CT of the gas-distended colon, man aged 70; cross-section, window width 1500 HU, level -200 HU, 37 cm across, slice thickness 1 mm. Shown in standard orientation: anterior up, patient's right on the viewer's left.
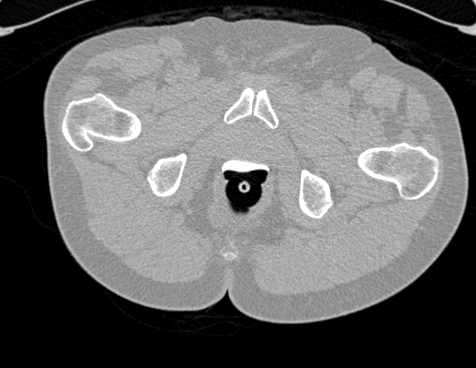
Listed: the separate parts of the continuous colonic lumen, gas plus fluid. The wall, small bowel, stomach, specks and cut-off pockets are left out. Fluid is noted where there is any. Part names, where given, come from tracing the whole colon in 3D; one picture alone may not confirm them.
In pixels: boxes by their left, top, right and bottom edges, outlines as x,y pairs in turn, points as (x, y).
The fluid lies against the front wall of the bowel, so the patient is prone (face down).
The slice lies about 16 cm below the top of the iliac crests. Colon lumen: one piece.
| Part | Side | Place | Width | Content |
| --- | --- | --- | --- | --- |
| rectum | near the midline | outline (232,159,265,165,268,168,264,180,259,184,260,195,258,199,253,204,246,206,246,210,234,209,227,195,226,187,229,179,225,177,222,166) | 2.6 cm | about 30% fluid, tagged (890 HU), up to 12 mm deep, fluid at (l=222, t=159, r=268, b=173) |